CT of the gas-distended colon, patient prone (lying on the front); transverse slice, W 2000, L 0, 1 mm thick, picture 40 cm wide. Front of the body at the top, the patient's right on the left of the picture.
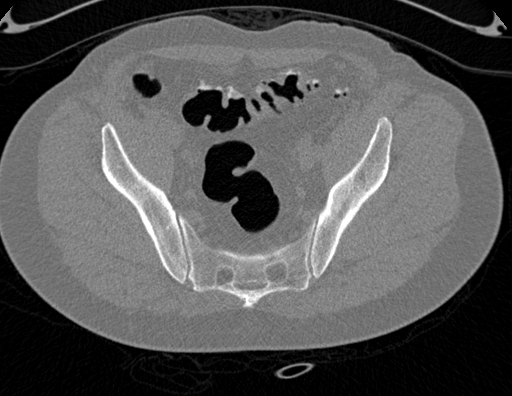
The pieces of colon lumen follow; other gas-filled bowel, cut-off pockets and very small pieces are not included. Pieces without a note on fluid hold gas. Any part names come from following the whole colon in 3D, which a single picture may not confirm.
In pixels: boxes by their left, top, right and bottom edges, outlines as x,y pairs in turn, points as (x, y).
Level: about 9 cm below the iliac crests. Colon lumen: 4 pieces.
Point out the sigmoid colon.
Near the midline, outline (199,90,201,92,212,90,220,92,220,105,224,109,229,106,230,99,239,100,242,98,249,119,245,122,244,117,239,115,236,124,224,131,219,128,212,130,208,127,212,118,209,113,203,117,200,124,191,124,183,114,183,107,199,93), 1.8 cm wide, gas-filled; some tagged residue lies along the wall; sigmoid colon near the rectum, near the midline, outline (233,141,248,145,253,154,246,165,235,166,231,174,240,177,250,171,259,173,277,199,278,209,274,218,256,230,241,226,233,214,232,207,239,200,237,195,225,201,217,200,209,197,203,189,209,149), 3.1 cm wide; on the patient's left, outline (291,75,296,76,295,87,302,94,301,98,296,94,293,95,292,101,281,94,277,94,274,89,269,85,270,83,274,82,282,87,285,84,287,77), 1.1 cm wide, gas, with bright residue at its wall.
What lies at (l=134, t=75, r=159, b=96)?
Cecum, 1.1 cm wide.